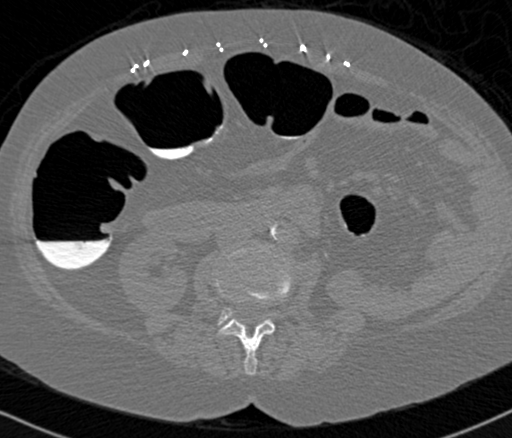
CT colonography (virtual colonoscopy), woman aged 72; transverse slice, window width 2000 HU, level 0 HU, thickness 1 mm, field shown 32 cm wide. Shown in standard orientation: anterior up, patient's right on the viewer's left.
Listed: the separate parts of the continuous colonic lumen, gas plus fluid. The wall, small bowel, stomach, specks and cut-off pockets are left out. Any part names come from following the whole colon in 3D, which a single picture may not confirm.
Pixels: a box is [left, top, right, bottom], an outline [x, y, x, y, ...], a point [x, y].
Patient supine (face up): fluid settles along the posterior wall.
Height: about 6 cm above the iliac crests. Colon lumen: 4 pieces.
1. Colon, on the patient's right: [33, 131, 145, 268]; 4.8 cm wide; 15% of it is fluid, contrast-tagged, about 940 HU, up to 20 mm deep, fluid at [37, 237, 107, 268].
2. Colon, on the patient's right: [115, 71, 222, 158]; 4.8 cm wide; fluid fills about 10%, tagged bright, near 1090 HU, fluid at [149, 136, 212, 158].
3. Colon, near the midline: [224, 53, 331, 139]; 3.8 cm wide; under 5% fluid, tagged (400 HU), up to 3 mm deep, fluid at [279, 135, 299, 139].
4. Colon, on the patient's left: [341, 195, 374, 234]; 1.8 cm wide; gas-filled, no fluid.